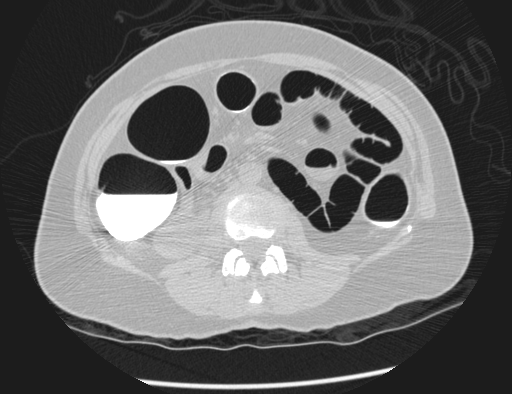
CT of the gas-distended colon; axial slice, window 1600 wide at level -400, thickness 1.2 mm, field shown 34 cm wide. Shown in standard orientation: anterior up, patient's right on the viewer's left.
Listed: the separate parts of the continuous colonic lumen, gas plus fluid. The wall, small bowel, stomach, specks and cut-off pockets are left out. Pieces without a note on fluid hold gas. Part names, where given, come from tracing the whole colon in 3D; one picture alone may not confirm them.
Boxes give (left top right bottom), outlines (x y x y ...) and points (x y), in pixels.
Patient supine (face up): fluid settles along the back wall.
The slice lies about 8 cm above the iliac crests. 4 separate pieces of colon lumen.
Ascending colon, on the patient's right, at (99 154 176 241): 4.7 cm wide, fluid fills about 55%, contrast-tagged, about 1110 HU, up to 34 mm deep, fluid at (101 191 176 241). Transverse colon, on the patient's right, at (128 86 208 163): 4.7 cm wide. Transverse colon, near the midline, at (217 73 254 109): 2.3 cm wide. Descending colon, on the patient's left, at (366 175 406 227): 2.5 cm wide, 10% of it is fluid, tagged (740 HU), up to 7 mm deep, fluid at (371 218 399 227).
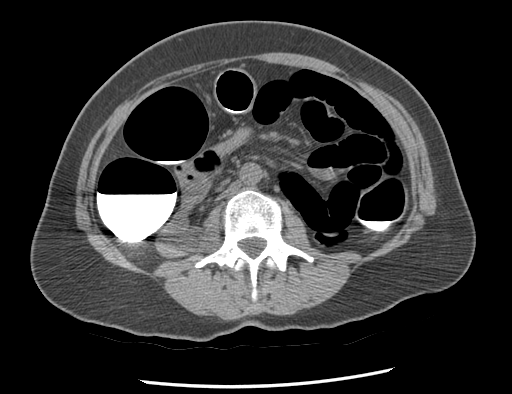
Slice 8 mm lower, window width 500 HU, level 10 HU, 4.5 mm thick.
4 separate pieces of colon lumen.
Ascending colon, on the patient's right, at (98 159 176 241): 5.0 cm wide, about 60% fluid, contrast-tagged, about 1100 HU, up to 34 mm deep, fluid at (98 191 176 241). Transverse colon, on the patient's right, at (125 88 207 163): 4.7 cm wide. Transverse colon, near the midline, at (217 72 252 109): 2.3 cm wide, gas-filled; some tagged residue lies along the wall. Descending colon, on the patient's left, at (360 181 402 228): 2.4 cm wide, 15% of it is fluid, contrast-tagged, about 930 HU, up to 7 mm deep, fluid at (361 218 392 228).
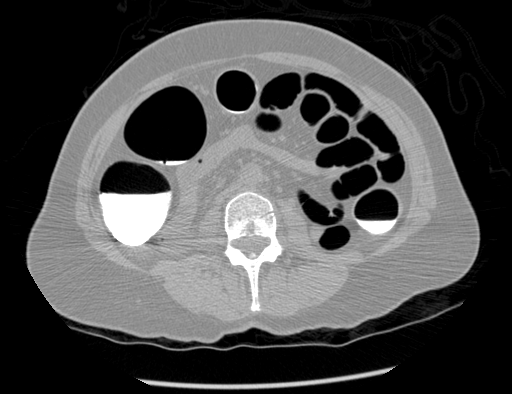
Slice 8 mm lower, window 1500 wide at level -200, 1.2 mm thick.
The open lumen of the colon shows in 4 places.
Ascending colon, on the patient's right, at (100 162 170 246): 4.5 cm wide, fluid fills about 65%, tagged bright, near 1130 HU, up to 38 mm deep, fluid at (100 191 170 246). Transverse colon, on the patient's right, at (124 86 205 164): 4.8 cm wide, under 5% fluid, tagged (850 HU), up to 3 mm deep, fluid at (160 160 185 164). Transverse colon, near the midline, at (217 71 254 110): 2.5 cm wide, gas, with bright residue at its wall. Descending colon, on the patient's left, at (355 190 397 233): 2.7 cm wide, fluid fills about 30%, tagged (1110 HU), up to 11 mm deep, fluid at (357 217 395 233).